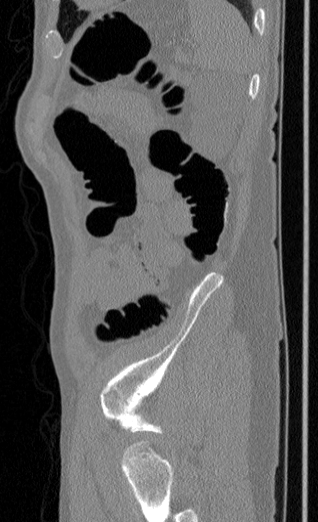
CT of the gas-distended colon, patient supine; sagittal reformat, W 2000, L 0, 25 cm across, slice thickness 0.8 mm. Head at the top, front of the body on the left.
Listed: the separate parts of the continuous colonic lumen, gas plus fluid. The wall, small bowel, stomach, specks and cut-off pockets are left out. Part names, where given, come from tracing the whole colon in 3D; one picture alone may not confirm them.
Pixels: a box is [left, top, right, bottom], an outline [x, y, x, y, ...], a point [x, y].
The plane lies 10 cm left of the midline. 7 separate pieces of colon lumen.
Transverse colon at outline [67, 110, 84, 115, 121, 147, 132, 169, 134, 210, 118, 216, 111, 231, 104, 235, 91, 233, 87, 218, 94, 209, 116, 203, 89, 198, 93, 189, 86, 184, 91, 180, 85, 179, 84, 171, 72, 163, 55, 131, 56, 118]: 3.4 cm wide, gas-filled, no fluid. Transverse colon near the splenic flexure at [70, 68, 92, 84]: 0.5 cm wide, no fluid. Splenic flexure at outline [114, 12, 124, 14, 139, 27, 150, 45, 147, 53, 136, 61, 128, 73, 117, 73, 110, 79, 99, 81, 86, 74, 71, 58, 87, 29, 94, 28, 95, 21, 103, 21, 106, 14, 110, 19, 114, 18]: 4.2 cm wide, no fluid. Junction of the sigmoid and descending colon at outline [147, 296, 156, 298, 162, 306, 164, 305, 166, 315, 160, 313, 160, 320, 157, 324, 154, 322, 150, 327, 141, 328, 137, 334, 128, 337, 116, 336, 114, 339, 108, 340, 98, 337, 97, 329, 100, 324, 107, 330, 110, 329, 109, 323, 105, 320, 108, 311, 117, 310, 124, 317, 126, 315, 123, 309, 125, 306, 133, 303, 139, 308, 141, 306, 139, 300]: 1.7 cm wide, no fluid. Descending colon near the splenic flexure at outline [148, 61, 153, 63, 155, 67, 154, 72, 150, 76, 150, 78, 152, 79, 158, 74, 161, 76, 161, 78, 153, 86, 150, 86, 149, 78, 140, 82, 136, 78, 144, 64]: 1.0 cm wide, filled with gas. Descending colon at outline [162, 130, 175, 132, 190, 147, 180, 166, 196, 154, 213, 164, 227, 185, 225, 225, 217, 236, 214, 251, 204, 253, 200, 260, 185, 242, 185, 238, 198, 229, 193, 225, 196, 214, 191, 212, 197, 204, 188, 203, 191, 195, 183, 197, 175, 186, 175, 181, 183, 175, 179, 172, 175, 175, 151, 162, 150, 139]: 2.8 cm wide, a little fluid, tagged (320 HU), up to 5 mm deep, fluid at [223, 198, 228, 212] and [223, 214, 226, 224]. Descending colon at [163, 86, 182, 106]: 1.1 cm wide, gas only.